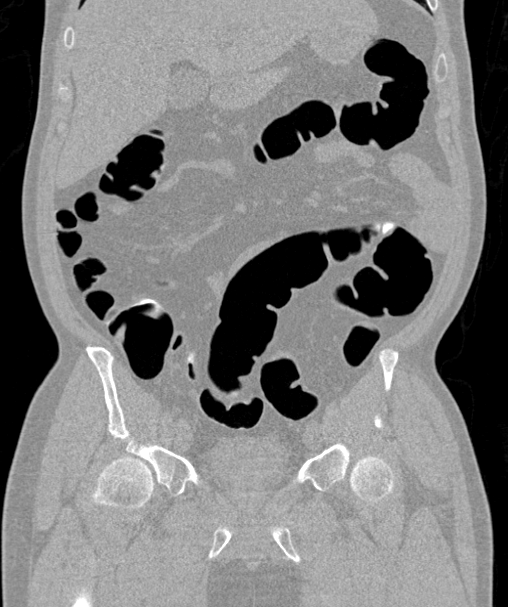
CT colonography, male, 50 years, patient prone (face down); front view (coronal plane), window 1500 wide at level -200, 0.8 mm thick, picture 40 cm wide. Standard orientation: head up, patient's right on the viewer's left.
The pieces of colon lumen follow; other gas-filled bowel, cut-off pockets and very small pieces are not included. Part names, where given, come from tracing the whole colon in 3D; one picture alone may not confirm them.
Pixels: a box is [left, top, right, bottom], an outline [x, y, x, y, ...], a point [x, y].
The open lumen of the colon shows in 9 places.
1. Transverse colon running into the right colic (hepatic) flexure, on the patient's right: outline [142, 135, 159, 139, 163, 143, 163, 147, 159, 150, 161, 163, 149, 174, 154, 180, 153, 184, 148, 188, 138, 183, 131, 184, 128, 189, 141, 194, 134, 200, 128, 200, 116, 192, 104, 191, 100, 187, 102, 176, 106, 176, 112, 182, 114, 180, 107, 166, 110, 163, 116, 165, 119, 161, 118, 154, 123, 148]; 2.8 cm wide; filled with gas.
2. Cecum, on the patient's right: outline [146, 304, 149, 307, 140, 312, 143, 315, 158, 319, 166, 314, 172, 326, 160, 370, 150, 378, 138, 376, 130, 364, 124, 347, 127, 324, 123, 321, 113, 334, 109, 329, 123, 311]; 3.4 cm wide; gas-filled; some tagged residue lies along the wall.
3. Sigmoid colon near the rectum, across the midline: outline [340, 229, 359, 234, 367, 229, 368, 239, 361, 235, 359, 249, 349, 251, 343, 259, 333, 256, 327, 242, 321, 243, 327, 261, 325, 268, 312, 282, 291, 287, 283, 305, 265, 304, 276, 315, 270, 340, 259, 355, 251, 356, 249, 372, 236, 377, 238, 387, 220, 388, 211, 378, 209, 362, 213, 336, 222, 321, 220, 308, 232, 278, 256, 256, 288, 237]; 4.1 cm wide; gas only.
4. Transverse colon, near the midline: [255, 145, 265, 162]; 0.6 cm wide; no fluid.
5. Sigmoid colon, near the midline: outline [281, 359, 290, 360, 298, 375, 298, 378, 293, 380, 288, 387, 293, 389, 300, 386, 303, 392, 313, 396, 316, 400, 314, 407, 298, 419, 287, 417, 279, 412, 262, 388, 263, 366]; 2.4 cm wide; gas-filled, no fluid.
6. Transverse colon, on the patient's left: outline [309, 101, 320, 101, 328, 105, 333, 114, 334, 126, 321, 136, 316, 136, 309, 129, 309, 138, 306, 140, 296, 129, 299, 146, 294, 152, 271, 158, 262, 141, 264, 131, 275, 120, 289, 115]; 2.6 cm wide; no fluid.
7. Sigmoid colon, on the patient's left: outline [399, 227, 424, 248, 423, 257, 429, 260, 431, 280, 421, 300, 407, 313, 391, 314, 383, 306, 382, 313, 375, 315, 341, 301, 337, 294, 344, 286, 349, 287, 354, 299, 359, 297, 354, 278, 366, 267, 384, 280, 389, 278, 374, 262, 374, 254, 378, 245]; 3.4 cm wide; gas only.
8. Splenic flexure running into the transverse colon, on the patient's left: outline [383, 39, 397, 42, 421, 61, 428, 90, 413, 132, 388, 148, 381, 147, 372, 137, 363, 144, 351, 141, 340, 127, 345, 105, 368, 102, 373, 116, 378, 113, 377, 102, 385, 110, 389, 106, 380, 93, 383, 84, 395, 79, 370, 70, 364, 58]; 2.8 cm wide; gas-filled, no fluid.
9. Sigmoid-descending junction, on the patient's left: outline [355, 327, 361, 327, 372, 332, 377, 332, 378, 338, 364, 358, 358, 364, 354, 365, 347, 360, 344, 353, 344, 346]; 1.9 cm wide; no fluid.